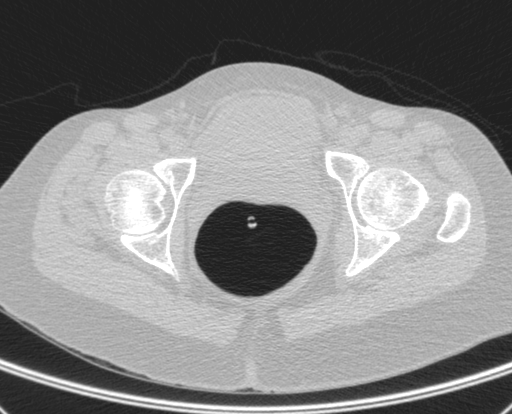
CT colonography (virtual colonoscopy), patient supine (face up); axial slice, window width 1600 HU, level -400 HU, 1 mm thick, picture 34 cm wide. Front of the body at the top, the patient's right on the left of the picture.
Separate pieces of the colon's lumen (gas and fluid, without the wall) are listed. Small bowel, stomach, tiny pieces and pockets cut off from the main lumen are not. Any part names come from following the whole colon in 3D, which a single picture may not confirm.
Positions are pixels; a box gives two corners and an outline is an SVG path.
The slice lies about 14 cm below the iliac crests. One piece of colon lumen.
1. Rectum, across the midline: x1=195 y1=202 x2=315 y2=295; 5.9 cm wide; gas only.